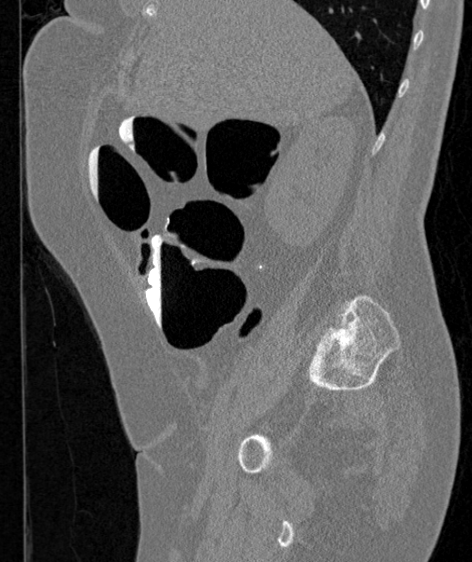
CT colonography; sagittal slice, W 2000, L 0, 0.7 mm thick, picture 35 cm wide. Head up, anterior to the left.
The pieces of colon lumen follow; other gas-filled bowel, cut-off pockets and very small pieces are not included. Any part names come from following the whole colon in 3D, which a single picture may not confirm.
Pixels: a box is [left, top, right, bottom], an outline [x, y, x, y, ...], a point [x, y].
Position: prone (face down), as the fluid layers on the anterior side.
The plane lies 7 cm right of the midline. Colon lumen: 4 pieces.
1. Loop of colon: [88, 146, 149, 230]; 3.5 cm wide; about 15% fluid, contrast-tagged, about 700 HU, up to 10 mm deep, fluid at [88, 147, 100, 201].
2. Loop of colon: outline [131, 116, 156, 119, 180, 137, 195, 155, 196, 167, 192, 176, 181, 181, 177, 173, 170, 169, 167, 173, 171, 180, 166, 180, 136, 150, 131, 150, 118, 131, 121, 123]; 2.9 cm wide; fluid fills about 15%, contrast-tagged, about 880 HU, up to 13 mm deep, fluid at [118, 116, 135, 150].
3. Loop of colon: [145, 201, 245, 347]; 5.2 cm wide; 10% of it is fluid, contrast-tagged, about 1470 HU, fluid at [145, 229, 168, 326].
4. Loop of colon: [206, 120, 279, 197]; 4.7 cm wide; no fluid.